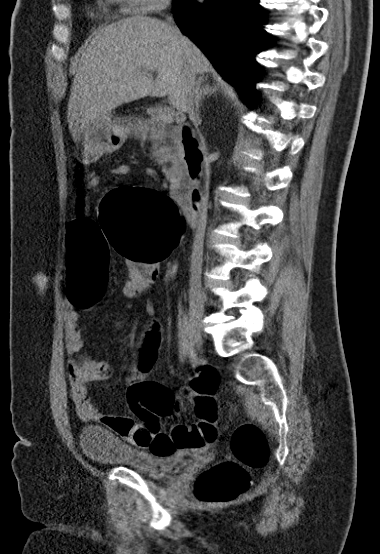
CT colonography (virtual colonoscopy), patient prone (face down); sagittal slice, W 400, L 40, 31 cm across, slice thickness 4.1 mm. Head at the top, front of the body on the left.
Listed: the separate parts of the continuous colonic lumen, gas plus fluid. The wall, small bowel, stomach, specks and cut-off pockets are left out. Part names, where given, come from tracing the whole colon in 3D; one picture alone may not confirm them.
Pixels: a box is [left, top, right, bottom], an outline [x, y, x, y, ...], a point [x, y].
The plane lies 2 cm right of the midline. Colon lumen: 4 pieces.
1. Sigmoid colon: [66, 218, 107, 307]; 3.2 cm wide; gas-filled, no fluid.
2. Transverse colon: [100, 188, 178, 260]; 5.4 cm wide; gas only.
3. Rectum: [197, 464, 247, 499]; 2.7 cm wide; gas-filled, no fluid.
4. Rectum: [232, 426, 266, 465]; 2.5 cm wide; gas-filled, no fluid.